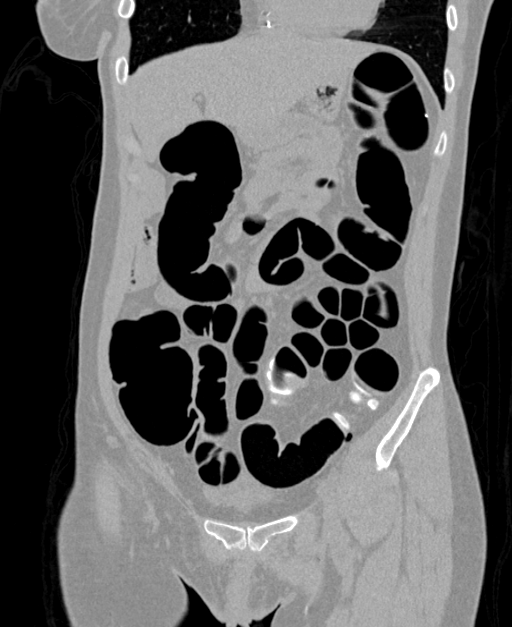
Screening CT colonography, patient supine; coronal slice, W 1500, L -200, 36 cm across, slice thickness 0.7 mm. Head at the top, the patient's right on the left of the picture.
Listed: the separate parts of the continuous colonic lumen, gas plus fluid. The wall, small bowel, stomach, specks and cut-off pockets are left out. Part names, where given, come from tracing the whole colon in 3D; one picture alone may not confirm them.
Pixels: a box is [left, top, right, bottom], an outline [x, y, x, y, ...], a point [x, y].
The open lumen of the colon shows in 11 places.
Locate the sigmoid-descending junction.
On the patient's left, [355, 349, 397, 390], 2.5 cm wide, no fluid.
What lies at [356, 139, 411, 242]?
Transverse colon, 3.4 cm wide, gas-filled, no fluid.
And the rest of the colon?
Cecum, on the patient's right, [110, 311, 197, 445], 4.6 cm wide, filled with gas.
Transverse colon running into the right colic (hepatic) flexure, on the patient's right, [158, 121, 241, 301], 3.8 cm wide, gas-filled, no fluid.
Sigmoid colon, near the midline, outline [336, 414, 347, 418, 348, 425, 346, 428, 336, 425, 343, 435, 340, 445, 315, 472, 286, 487, 263, 483, 250, 472, 241, 441, 248, 425, 271, 427, 279, 458, 289, 443, 299, 446, 303, 435, 326, 418, 336, 425, 332, 419], 2.4 cm wide, a little fluid, tagged (440 HU), fluid at [332, 417, 348, 428].
Sigmoid colon, near the midline, outline [284, 347, 290, 349, 302, 363, 305, 370, 305, 374, 303, 377, 301, 377, 299, 374, 291, 370, 281, 369, 277, 365, 276, 356, 279, 351], 1.4 cm wide, filled with gas.
Transverse colon, on the patient's left, outline [345, 219, 361, 224, 363, 227, 361, 231, 364, 234, 373, 234, 374, 232, 384, 242, 391, 240, 397, 244, 400, 247, 400, 253, 396, 261, 389, 268, 375, 270, 356, 258, 345, 247, 338, 235, 340, 223], 2.1 cm wide, gas-filled, no fluid.
Splenic flexure, on the patient's left, [353, 84, 374, 106], 0.7 cm wide, gas-filled, no fluid.
Splenic flexure, on the patient's left, [354, 52, 412, 91], 2.6 cm wide, gas only.
Splenic flexure running into the transverse colon, on the patient's left, [354, 107, 371, 126], 0.9 cm wide, filled with gas.
Descending colon near the splenic flexure, on the patient's left, [385, 84, 427, 149], 2.7 cm wide, gas-filled, no fluid.